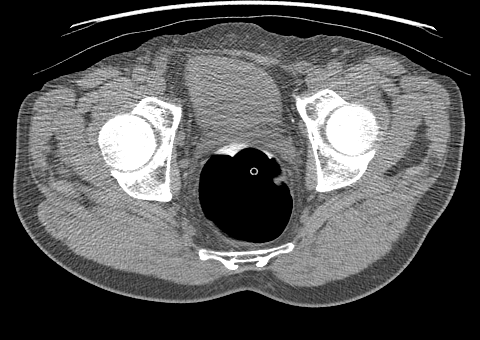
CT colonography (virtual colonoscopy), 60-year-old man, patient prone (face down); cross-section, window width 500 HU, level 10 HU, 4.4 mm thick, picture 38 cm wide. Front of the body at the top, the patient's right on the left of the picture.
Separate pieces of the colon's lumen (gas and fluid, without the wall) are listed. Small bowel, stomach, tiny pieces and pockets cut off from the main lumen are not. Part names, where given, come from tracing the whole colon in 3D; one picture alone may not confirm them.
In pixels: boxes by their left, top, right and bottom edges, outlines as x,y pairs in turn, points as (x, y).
Height: about 13 cm below the top of the iliac crests. Colon lumen: one piece.
1. Rectum, across the midline: (l=200, t=150, r=291, b=241); 5.2 cm wide; gas-filled; some tagged residue lies along the wall.